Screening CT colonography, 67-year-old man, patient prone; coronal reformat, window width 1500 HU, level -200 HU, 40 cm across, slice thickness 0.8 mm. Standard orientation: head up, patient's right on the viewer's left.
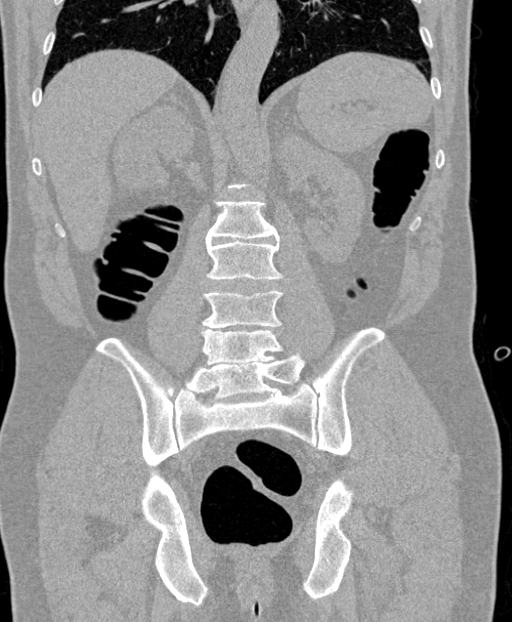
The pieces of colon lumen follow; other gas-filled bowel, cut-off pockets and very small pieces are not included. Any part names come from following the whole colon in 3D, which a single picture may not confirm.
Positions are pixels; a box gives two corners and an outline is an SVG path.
The open lumen of the colon shows in 6 places.
Ascending colon, on the patient's right, at outline M140 215L176 224L178 228L153 224L176 234L175 244L169 251L154 242L141 241L146 247L167 256L159 275L152 277L128 266L120 268L122 272L151 282L146 291H132L143 296L136 300L101 289L96 261L100 259L104 265L109 262L104 252L117 240L112 235L122 232L118 228L122 222Z: 2.5 cm wide, gas-filled, no fluid. Ascending colon, on the patient's right, at x1=98 y1=295 x2=135 y2=320: 1.6 cm wide, gas-filled, no fluid. Ascending colon near the hepatic flexure, on the patient's right, at outline M168 206H172L178 209L182 217L180 219L174 220L154 213L147 212L145 210L164 207L166 208Z: 1.0 cm wide, gas only. Rectum, near the midline, at x1=201 y1=466 x2=291 y2=545: 4.7 cm wide, gas only. Upper rectum or lowest sigmoid colon, near the midline, at outline M247 441L269 445L291 457L300 474L299 487L293 494L284 495L268 488L261 476L239 458L237 448Z: 2.9 cm wide, filled with gas. Descending colon near the left colic (splenic) flexure, on the patient's left, at x1=373 y1=130 x2=428 y2=226: 3.6 cm wide, filled with gas.